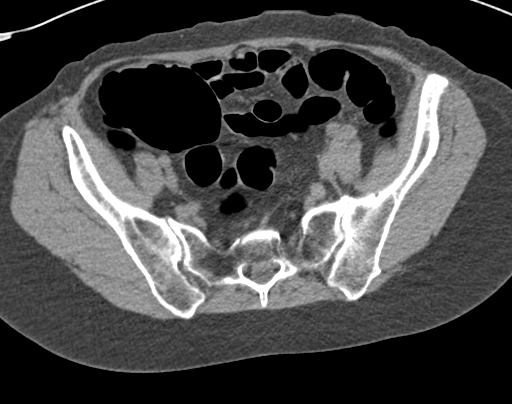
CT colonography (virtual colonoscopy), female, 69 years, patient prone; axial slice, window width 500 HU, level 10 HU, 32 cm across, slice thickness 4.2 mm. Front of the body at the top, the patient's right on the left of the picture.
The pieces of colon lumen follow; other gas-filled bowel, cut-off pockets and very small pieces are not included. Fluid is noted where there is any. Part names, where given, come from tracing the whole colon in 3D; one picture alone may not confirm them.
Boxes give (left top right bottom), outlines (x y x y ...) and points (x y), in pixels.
The slice lies about 6 cm below the top of the iliac crests. 4 separate pieces of colon lumen.
1. Cecum, on the patient's right: (101 64 219 151); 4.9 cm wide; under 5% fluid, untagged (20 HU), fluid at (117 64 150 74).
2. Sigmoid colon, on the patient's right: (186 148 220 183); 2.1 cm wide.
3. Sigmoid colon, near the midline: (238 149 271 186); 1.8 cm wide.
4. Sigmoid colon near the descending colon, on the patient's left: outline (329 51 346 52 379 71 392 104 387 116 378 121 367 117 365 110 377 100 377 96 368 97 362 104 357 104 351 98 347 88 352 75 349 67 344 68 342 75 336 78 338 84 332 88 326 87 313 77 310 65 314 67 320 60 319 55); 2.0 cm wide.
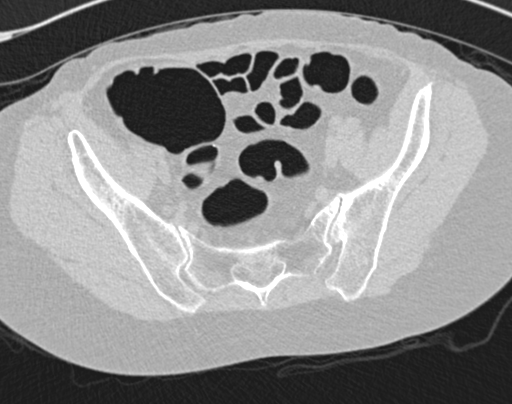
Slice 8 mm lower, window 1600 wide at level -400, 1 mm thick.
The open lumen of the colon shows in 7 places.
1. Cecum, on the patient's right: (107 63 224 152); 5.1 cm wide; a little fluid, untagged (10 HU), up to 7 mm deep, fluid at (153 63 191 73).
2. Sigmoid colon, on the patient's right: (183 175 200 186); 0.7 cm wide.
3. Sigmoid colon, on the patient's right: (187 146 216 163); 0.8 cm wide.
4. Sigmoid colon, near the midline: (203 179 266 225); 2.4 cm wide.
5. Sigmoid colon, near the midline: (239 141 307 180); 1.9 cm wide.
6. Sigmoid colon, on the patient's left: (304 53 348 91); 2.1 cm wide.
7. Sigmoid colon, on the patient's left: (352 77 376 102); 1.4 cm wide.
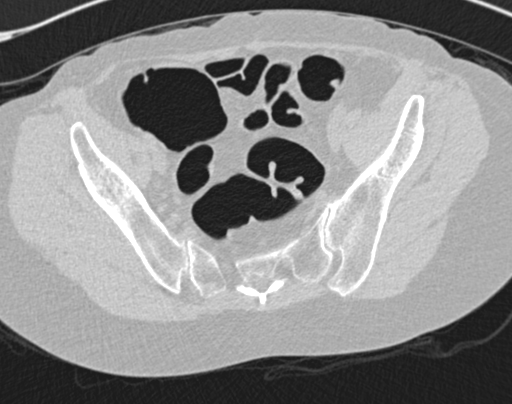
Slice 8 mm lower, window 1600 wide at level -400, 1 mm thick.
Colon lumen: 5 pieces.
1. Cecum, on the patient's right: (123 63 226 150); 4.8 cm wide; under 5% fluid, not tagged, about 30 HU, up to 4 mm deep, fluid at (152 63 191 69).
2. Sigmoid colon, on the patient's right: (177 145 212 193); 1.9 cm wide.
3. Sigmoid colon, near the midline: outline (240 174 267 185 275 199 278 188 285 190 295 203 280 215 267 219 258 219 250 214 245 223 228 227 223 236 212 236 195 221 193 206 212 187); 2.8 cm wide.
4. Sigmoid colon, near the midline: outline (271 138 283 139 301 146 322 166 321 182 307 195 297 187 304 181 302 175 297 175 290 181 276 179 277 164 272 159 267 163 268 174 265 177 248 166 251 149 259 142); 2.0 cm wide.
5. Sigmoid colon, on the patient's left: (298 56 342 99); 1.9 cm wide.